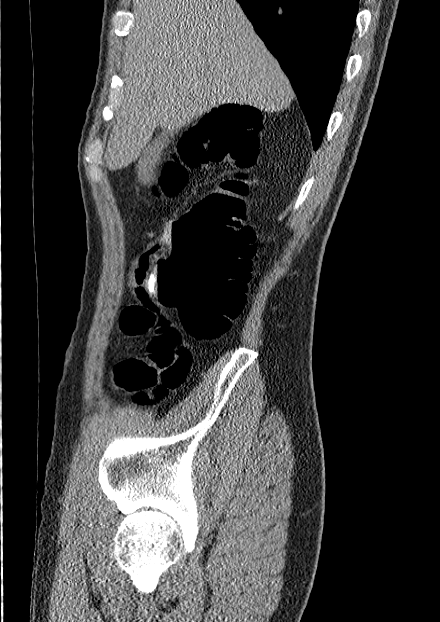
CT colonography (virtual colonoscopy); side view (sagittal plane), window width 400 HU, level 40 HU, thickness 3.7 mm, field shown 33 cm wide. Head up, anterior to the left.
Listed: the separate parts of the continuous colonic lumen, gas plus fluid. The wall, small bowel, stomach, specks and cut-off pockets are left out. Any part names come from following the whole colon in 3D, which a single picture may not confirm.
Positions are pixels; a box gives two corners and an outline is an SVG path.
Position: prone, as the fluid layers on the front side.
The plane lies 9 cm right of the midline. Colon lumen: 5 pieces.
1. Cecum: outline M213 194L243 203L242 215L228 218L238 224L225 222L223 226L234 233L249 227L254 238L247 245L254 252L250 257L235 255L236 261L250 262L249 278L225 279L245 286L244 291L231 292L244 295L243 303L233 317L222 312L220 316L229 325L208 336L190 331L180 308L163 303L149 289L148 280L159 267V261L172 258L173 252L165 250L158 240L165 225L178 222Z; 4.7 cm wide; about 5% fluid, not tagged, about 80 HU, up to 12 mm deep, fluid at x1=158 y1=223 x2=173 y2=251 and x1=148 y1=269 x2=158 y2=294.
2. Transverse colon: x1=161 y1=163 x2=185 y2=193; 1.5 cm wide; filled with gas.
3. Transverse colon running into the hepatic flexure: outline M229 105L237 106L234 108L236 112L242 107H249L260 113L259 122L243 128L244 132L255 134L257 145L235 156L234 151H225L219 160H212V136L208 133L204 139L199 133L198 140L206 159L201 161L192 139L191 145L197 164L185 162L178 148L179 142L186 135L191 140L192 129L197 128L206 116Z; 2.6 cm wide; filled with gas.
4. Cecum-ascending junction: x1=222 y1=182 x2=245 y2=193; 0.7 cm wide; no fluid.
5. Hepatic flexure: x1=237 y1=153 x2=255 y2=166; 0.6 cm wide; filled with gas.